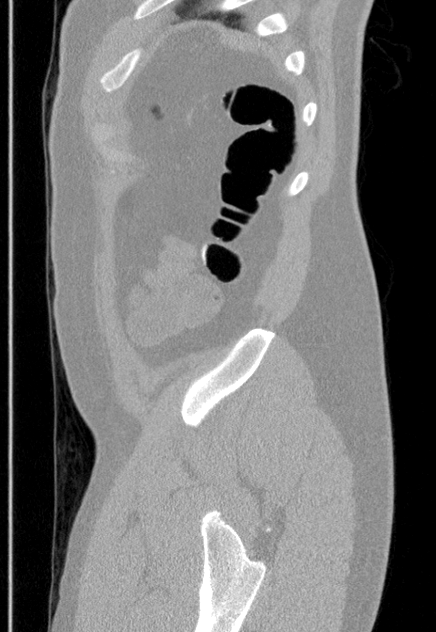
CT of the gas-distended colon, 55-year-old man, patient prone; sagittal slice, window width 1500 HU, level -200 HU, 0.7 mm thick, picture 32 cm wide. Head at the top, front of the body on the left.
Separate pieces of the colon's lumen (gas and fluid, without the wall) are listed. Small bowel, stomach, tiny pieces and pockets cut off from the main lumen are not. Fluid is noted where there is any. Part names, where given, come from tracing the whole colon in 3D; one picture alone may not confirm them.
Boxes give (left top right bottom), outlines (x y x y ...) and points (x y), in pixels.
The plane lies 13 cm left of the midline. The open lumen of the colon shows in 4 places.
| Part | Place | Width | Content |
| --- | --- | --- | --- |
| descending colon | (202 245 239 280) | 2.0 cm | about 10% fluid, contrast-tagged, about 340 HU, up to 5 mm deep, fluid at (202 246 208 263) |
| descending colon | (213 220 238 240) | 1.1 cm | gas |
| descending colon | outline (247 86 276 92 291 103 293 113 289 160 279 172 274 168 268 170 269 182 263 193 255 197 253 212 226 202 222 193 222 177 232 172 226 163 234 141 259 129 278 131 269 117 259 123 241 123 232 117 238 89) | 3.3 cm | gas |
| descending colon | (222 208 247 222) | 0.6 cm | gas |